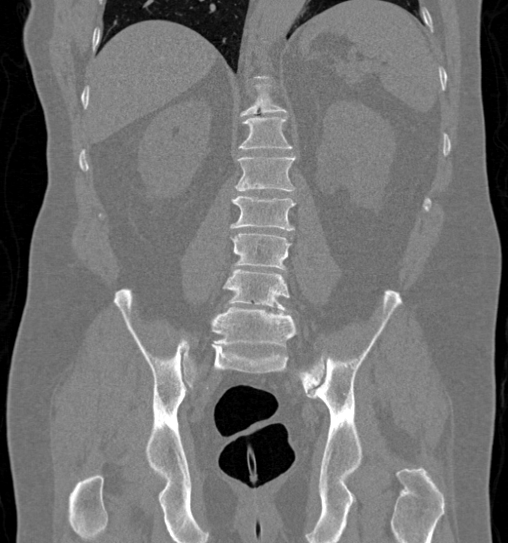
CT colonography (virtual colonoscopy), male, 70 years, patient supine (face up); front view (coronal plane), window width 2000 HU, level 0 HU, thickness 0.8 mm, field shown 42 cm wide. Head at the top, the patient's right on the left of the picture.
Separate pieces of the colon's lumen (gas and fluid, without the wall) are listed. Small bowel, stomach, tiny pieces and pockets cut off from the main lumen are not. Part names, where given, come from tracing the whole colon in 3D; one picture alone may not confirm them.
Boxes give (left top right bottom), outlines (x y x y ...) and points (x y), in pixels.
2 separate pieces of colon lumen.
Rectum near the sigmoid colon, near the midline, at (214 386 277 435): 3.3 cm wide, gas only. Rectum, near the midline, at outline (273 424 284 427 286 442 293 451 293 460 283 472 256 486 259 480 256 457 248 442 246 465 248 480 252 486 221 468 219 458 226 446 240 437 247 437): 3.0 cm wide, gas only.